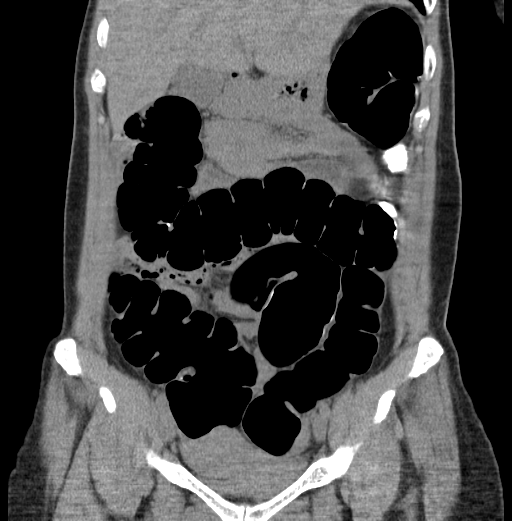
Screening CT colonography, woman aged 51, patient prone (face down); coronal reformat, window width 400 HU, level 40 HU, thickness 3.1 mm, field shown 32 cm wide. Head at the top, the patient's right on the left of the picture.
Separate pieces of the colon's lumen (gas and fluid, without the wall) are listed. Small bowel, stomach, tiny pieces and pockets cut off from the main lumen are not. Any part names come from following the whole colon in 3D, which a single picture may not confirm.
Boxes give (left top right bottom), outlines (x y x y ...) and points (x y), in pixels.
The open lumen of the colon shows in 8 places.
1. Ascending colon near the cecum, on the patient's right: outline (123 277 132 277 136 280 136 283 133 290 127 297 127 300 123 308 117 310 113 302 112 293); 1.0 cm wide; gas only.
2. Cecum near the ascending colon, on the patient's right: outline (143 282 158 289 148 317 159 313 162 294 173 292 189 309 181 326 190 324 195 312 210 316 208 341 219 320 230 324 235 342 226 351 240 349 253 370 252 383 239 385 250 392 235 423 223 421 190 436 176 419 167 387 189 384 198 367 182 365 173 377 157 382 146 367 161 356 159 348 142 364 124 354 125 344 144 330 138 327 119 340 114 321 125 318); 3.4 cm wide; filled with gas.
3. Transverse colon running into the hepatic flexure, across the midline: outline (168 97 195 109 200 155 191 164 193 181 173 186 186 192 186 200 171 220 158 217 155 225 170 234 190 202 201 219 198 200 207 193 225 191 234 206 236 184 255 180 264 192 268 175 290 169 302 177 301 192 310 180 326 184 333 193 328 210 337 197 362 204 359 237 366 236 368 207 379 207 394 228 389 263 355 265 356 246 350 263 340 263 318 246 328 224 321 225 314 242 303 241 295 233 298 217 290 232 281 224 274 231 267 220 270 235 259 245 247 245 239 232 239 249 229 258 207 260 203 246 197 267 175 267 169 247 144 258 136 250 140 237 133 236 139 228 123 224 121 210 127 207 119 204 119 192 123 184 142 185 125 179 125 172 131 163 149 165 135 155 140 145 155 145 142 139 148 113); 3.0 cm wide; almost all gas.
4. Hepatic flexure, on the patient's right: (125 116 137 135); 0.6 cm wide; no fluid.
5. Sigmoid colon, near the midline: outline (285 244 313 248 337 266 338 277 333 309 321 325 314 345 287 363 278 364 261 345 263 314 279 285 297 279 299 271 291 268 268 274 262 286 250 295 242 295 236 283 249 262); 3.7 cm wide; gas only.
6. Sigmoid colon, on the patient's left: outline (352 266 369 271 382 285 378 304 350 303 375 315 375 331 350 328 371 335 375 350 364 370 346 369 346 377 333 391 315 397 305 409 298 409 283 397 284 409 298 420 299 427 284 450 269 451 254 441 244 427 249 408 266 395 267 385 277 376 293 373 306 358 326 351 344 299 343 274); 2.7 cm wide; gas-filled, no fluid.
7. Left colic (splenic) flexure running into the transverse colon, on the patient's left: (328 10 420 145); 3.6 cm wide; no fluid.
8. Transverse colon, on the patient's left: (389 148 404 168); 1.0 cm wide; filled with fluid, contrast-tagged, about 1490 HU.